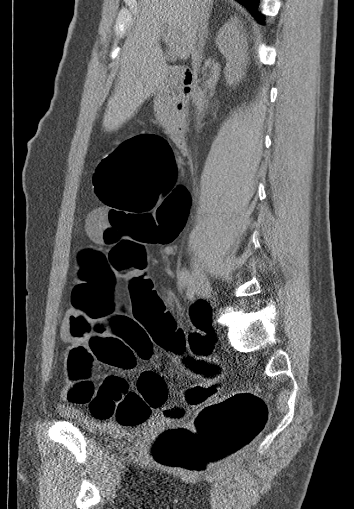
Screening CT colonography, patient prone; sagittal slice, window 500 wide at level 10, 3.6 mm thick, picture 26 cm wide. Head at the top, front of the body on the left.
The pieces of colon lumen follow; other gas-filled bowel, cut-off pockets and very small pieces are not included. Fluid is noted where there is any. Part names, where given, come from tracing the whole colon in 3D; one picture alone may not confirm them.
In pixels: boxes by their left, top, right and bottom edges, outlines as x,y pairs in turn, points as (x, y).
The plane lies 3 cm right of the midline. The open lumen of the colon shows in 3 places.
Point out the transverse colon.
(l=94, t=135, r=175, b=211), 4.5 cm wide.
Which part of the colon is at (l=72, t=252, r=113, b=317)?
Cecum, 2.2 cm wide.
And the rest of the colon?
Rectum near the sigmoid colon, outline (237,394,249,394,265,408,264,423,247,442,223,455,205,458,203,467,169,464,155,458,154,449,160,437,179,430,198,437,196,419,200,413), 3.5 cm wide.